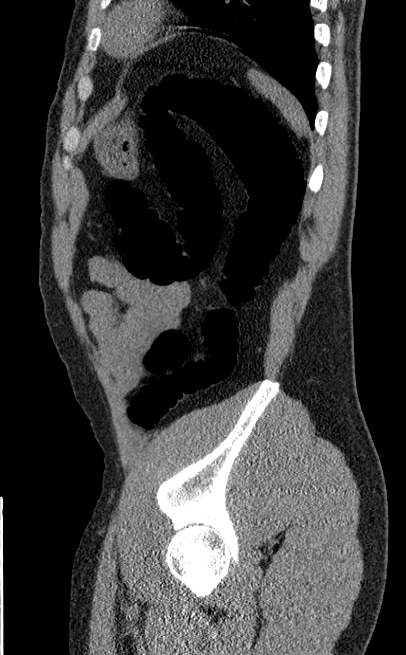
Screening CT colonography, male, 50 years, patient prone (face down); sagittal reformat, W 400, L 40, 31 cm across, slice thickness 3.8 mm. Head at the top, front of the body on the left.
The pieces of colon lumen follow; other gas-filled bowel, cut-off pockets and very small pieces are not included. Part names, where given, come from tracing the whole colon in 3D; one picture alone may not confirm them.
Boxes give (left top right bottom), outlines (x y x y ...) and points (x y), in pixels.
The plane lies 9 cm left of the midline. The open lumen of the colon shows in 3 places.
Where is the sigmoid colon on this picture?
(146 332 187 371), 2.3 cm wide, filled with gas.
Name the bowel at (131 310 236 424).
Descending colon near the sigmoid colon, 2.4 cm wide, no fluid.
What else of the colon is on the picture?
Descending colon running into the transverse colon, outline (174 77 191 89 202 81 260 104 283 129 301 169 304 186 295 218 247 298 234 298 223 285 230 279 225 270 237 222 250 211 252 196 213 130 187 109 165 107 164 119 183 143 199 150 215 188 220 225 206 266 160 283 154 271 132 272 124 260 131 251 117 246 124 228 114 204 134 190 145 205 128 217 155 213 154 221 166 224 179 245 179 256 196 261 180 227 186 207 158 164 163 152 151 145 159 138 150 136 154 129 144 121 156 116 145 108 150 93 157 90 164 99 161 87), 4.3 cm wide, gas-filled, no fluid.